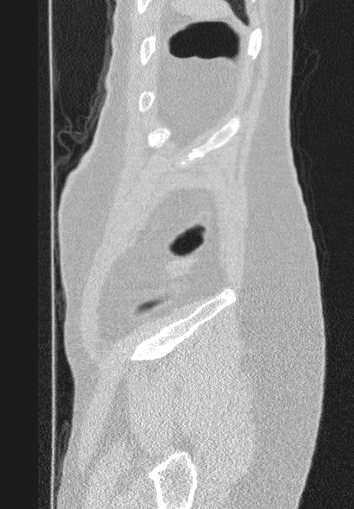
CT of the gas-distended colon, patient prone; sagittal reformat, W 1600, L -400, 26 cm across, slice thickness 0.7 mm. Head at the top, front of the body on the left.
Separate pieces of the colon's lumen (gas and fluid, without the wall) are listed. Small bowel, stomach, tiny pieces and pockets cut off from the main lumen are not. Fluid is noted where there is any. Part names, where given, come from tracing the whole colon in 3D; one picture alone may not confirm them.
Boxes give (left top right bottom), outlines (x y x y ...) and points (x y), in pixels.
The plane lies 13 cm left of the midline. The open lumen of the colon shows in 2 places.
Left colic (splenic) flexure at (170 22 237 58): 2.6 cm wide. Transverse colon at outline (197 228 202 229 199 230 201 241 196 247 185 253 176 253 171 248 178 238 183 236 187 231): 1.2 cm wide.